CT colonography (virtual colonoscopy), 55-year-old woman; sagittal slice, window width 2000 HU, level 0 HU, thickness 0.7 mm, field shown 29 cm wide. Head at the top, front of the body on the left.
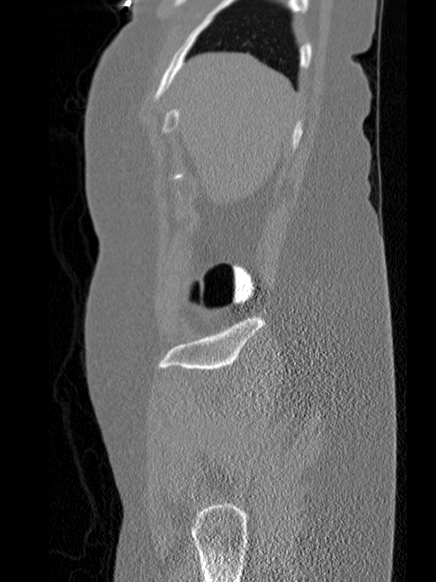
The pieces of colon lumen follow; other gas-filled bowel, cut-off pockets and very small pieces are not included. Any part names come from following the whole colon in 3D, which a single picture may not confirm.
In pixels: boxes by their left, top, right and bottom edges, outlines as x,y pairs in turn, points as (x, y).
Patient supine (face up): fluid settles along the posterior wall.
The plane lies 11 cm right of the midline. Colon lumen: one piece.
1. Cecum: (l=204, t=264, r=252, b=307); 2.5 cm wide; about 35% fluid, tagged bright, near 1160 HU, up to 15 mm deep, fluid at (l=231, t=266, r=252, b=302).